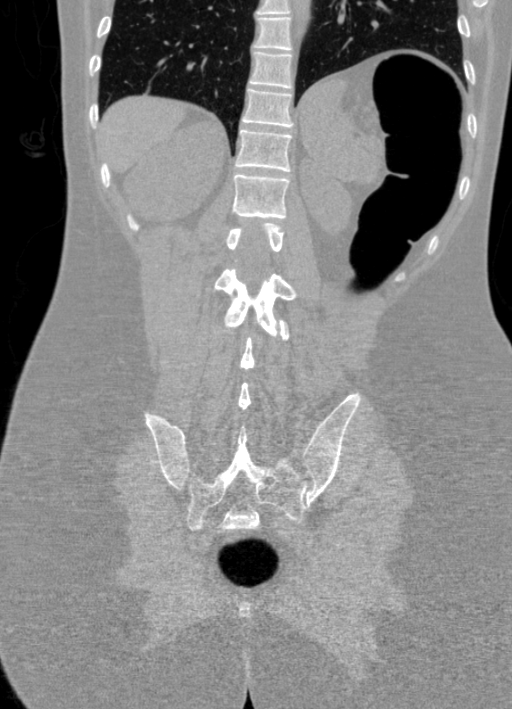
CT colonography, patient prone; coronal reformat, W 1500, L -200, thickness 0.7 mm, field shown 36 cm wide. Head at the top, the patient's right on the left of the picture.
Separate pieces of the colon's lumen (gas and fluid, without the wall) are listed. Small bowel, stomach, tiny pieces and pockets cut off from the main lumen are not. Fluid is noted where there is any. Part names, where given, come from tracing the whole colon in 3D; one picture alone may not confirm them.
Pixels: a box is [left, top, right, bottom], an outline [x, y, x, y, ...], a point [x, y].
2 separate pieces of colon lumen.
1. Colon, near the midline: [219, 541, 276, 585]; 3.1 cm wide.
2. Colon, on the patient's left: outline [398, 55, 426, 60, 453, 80, 460, 99, 460, 161, 452, 195, 438, 221, 417, 239, 408, 238, 409, 248, 395, 268, 377, 285, 363, 288, 357, 287, 357, 272, 351, 263, 351, 247, 362, 207, 388, 175, 410, 177, 408, 173, 390, 170, 387, 165, 386, 139, 390, 134, 383, 129, 374, 98, 377, 68, 382, 61]; 5.7 cm wide.